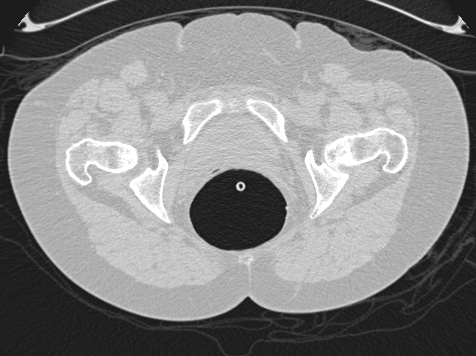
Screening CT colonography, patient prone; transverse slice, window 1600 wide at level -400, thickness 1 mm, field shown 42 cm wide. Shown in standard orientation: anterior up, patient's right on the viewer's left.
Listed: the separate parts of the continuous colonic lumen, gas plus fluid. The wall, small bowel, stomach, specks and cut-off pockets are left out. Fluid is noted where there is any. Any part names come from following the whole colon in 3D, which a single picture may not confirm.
Boxes give (left top right bottom), outlines (x y x y ...) and points (x y), in pixels.
Height: about 15 cm below the top of the iliac crests. The open lumen of the colon shows in one place.
1. Rectum, across the midline: (190 170 285 249); 6.9 cm wide.